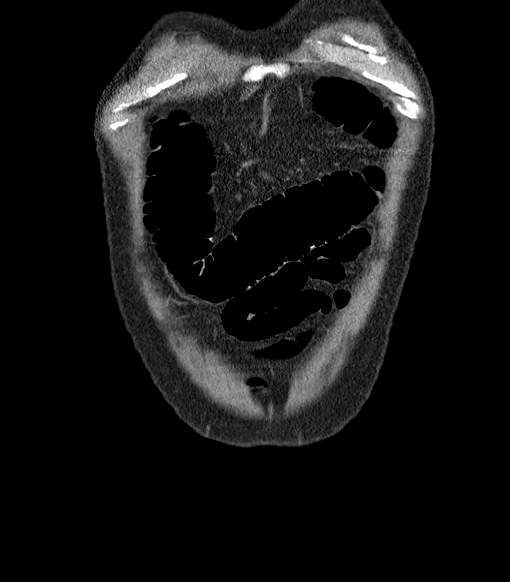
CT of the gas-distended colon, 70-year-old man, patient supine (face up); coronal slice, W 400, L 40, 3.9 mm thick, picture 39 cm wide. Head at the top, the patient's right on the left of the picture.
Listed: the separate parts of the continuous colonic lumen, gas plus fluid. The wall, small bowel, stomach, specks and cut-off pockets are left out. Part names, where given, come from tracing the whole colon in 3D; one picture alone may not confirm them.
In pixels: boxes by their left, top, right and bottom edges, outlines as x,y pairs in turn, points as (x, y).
The open lumen of the colon shows in 4 places.
Transverse colon near the right colic (hepatic) flexure, across the midline, at outline (187,125,202,133,191,141,209,143,209,151,196,154,213,160,210,172,194,173,207,176,208,187,185,191,204,191,196,197,208,195,212,206,205,211,213,212,212,223,200,226,211,227,201,238,208,251,189,263,200,263,197,279,208,257,216,261,215,247,230,237,240,241,235,227,248,211,278,195,286,203,292,188,318,181,325,189,325,177,344,173,353,182,359,177,373,201,341,234,312,241,296,258,285,253,274,270,262,272,240,292,219,300,200,296,161,255,163,241,155,237,163,228,152,231,146,223,151,214,146,206,155,200,147,199,147,189,160,174,149,173,150,161,164,145,153,141,164,127): 4.3 cm wide, gas-filled, no fluid. Transverse colon, on the patient's left, at (l=315, t=81, r=379, b=131): 2.9 cm wide, filled with gas. Transverse colon, on the patient's left, at outline (384,112,387,117,388,133,385,136,385,138,384,136,382,137,382,139,376,138,375,136,367,132,372,124): 1.3 cm wide, gas-filled, no fluid. Transverse colon, on the patient's left, at (l=370, t=172, r=378, b=187): 0.6 cm wide, no fluid.